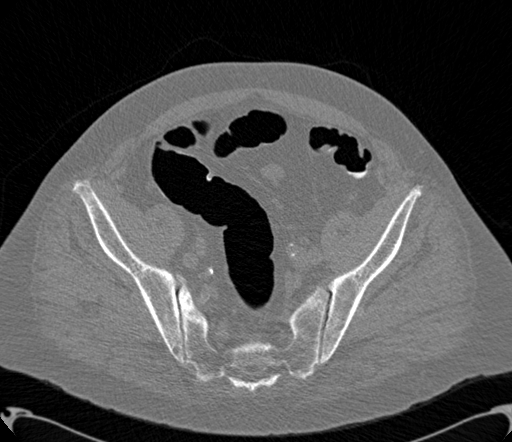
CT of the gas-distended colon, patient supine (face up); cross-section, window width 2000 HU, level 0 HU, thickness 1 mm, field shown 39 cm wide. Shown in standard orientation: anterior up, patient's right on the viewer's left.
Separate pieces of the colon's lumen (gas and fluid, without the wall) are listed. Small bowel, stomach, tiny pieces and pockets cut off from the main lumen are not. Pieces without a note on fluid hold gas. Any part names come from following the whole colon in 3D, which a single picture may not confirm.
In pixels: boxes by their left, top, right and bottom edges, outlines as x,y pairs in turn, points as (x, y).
Height: about 8 cm below the top of the iliac crests. Colon lumen: 5 pieces.
| Part | Side | Place | Width | Content |
| --- | --- | --- | --- | --- |
| sigmoid colon near the rectum | near the midline | outline (157,147,194,158,207,170,207,182,218,177,237,186,264,211,272,236,268,258,272,262,273,282,262,304,249,304,230,276,224,241,228,226,209,223,200,213,173,202,155,180,152,161) | 3.6 cm | gas-filled; some tagged residue lies along the wall |
| sigmoid colon | on the patient's right | (l=164, t=127, r=194, b=147) | 1.5 cm | gas |
| sigmoid colon | on the patient's right | (l=193, t=122, r=205, b=133) | 0.7 cm | gas |
| sigmoid colon | near the midline | outline (253,110,280,116,285,124,284,132,273,141,260,141,254,146,239,145,224,156,217,155,214,150,218,138,224,133,231,136,232,132,229,128,231,123,238,118,247,116) | 2.4 cm | gas |
| sigmoid colon near the descending colon | on the patient's left | outline (319,127,328,130,335,129,339,136,345,134,348,137,354,138,357,144,357,154,360,158,364,157,365,149,369,153,370,158,364,164,364,168,366,168,365,175,356,177,349,174,347,166,335,160,334,155,339,148,336,144,331,145,326,142,313,148,310,144,310,132,313,128) | 1.6 cm | 10% of it is fluid, contrast-tagged, about 710 HU, up to 8 mm deep, fluid at (l=348, t=168, r=366, b=177) |